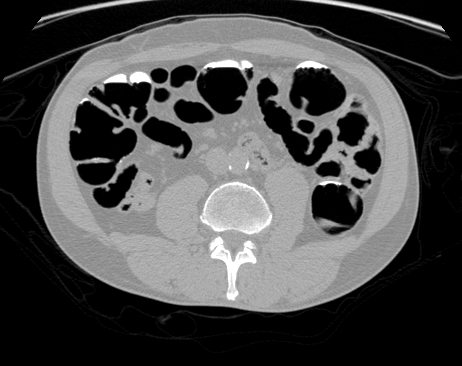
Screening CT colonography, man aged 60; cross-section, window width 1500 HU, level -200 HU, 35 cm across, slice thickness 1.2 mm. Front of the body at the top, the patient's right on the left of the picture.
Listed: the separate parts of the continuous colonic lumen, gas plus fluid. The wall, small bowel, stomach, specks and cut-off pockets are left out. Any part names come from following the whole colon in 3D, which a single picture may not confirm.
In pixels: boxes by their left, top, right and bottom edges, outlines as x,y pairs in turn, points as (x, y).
Position: prone, as the fluid layers on the anterior side.
The slice lies about 3 cm above the iliac crests. 5 separate pieces of colon lumen.
1. Loop of colon, on the patient's right: outline (84,102,89,102,121,122,121,125,112,127,113,134,119,134,127,128,136,137,132,149,114,164,111,176,96,184,85,181,77,167,82,164,106,164,114,159,103,156,75,159,72,156,70,133,73,131,79,134,82,131,75,124,78,107); 2.5 cm wide; gas-filled; some tagged residue lies along the wall.
2. Loop of colon, on the patient's right: outline (136,72,144,73,149,79,150,86,144,104,146,114,139,121,134,119,138,108,136,106,130,105,128,107,127,117,117,103,112,102,109,106,89,93,95,87,103,95,105,93,105,80,120,74,128,77); 2.3 cm wide; fluid fills about 25%, tagged (1140 HU), up to 11 mm deep, fluid at (l=104, t=72, r=149, b=85).
3. Loop of colon, near the midline: (l=197, t=60, r=251, b=113); 2.9 cm wide; 15% of it is fluid, tagged bright, near 1080 HU, up to 10 mm deep, fluid at (l=206, t=60, r=251, b=72).
4. Loop of colon, on the patient's left: (l=290, t=61, r=344, b=114); 2.8 cm wide; about 10% fluid, tagged bright, near 1090 HU, up to 8 mm deep, fluid at (l=297, t=61, r=326, b=70).
5. Loop of colon, on the patient's left: (l=312, t=181, r=362, b=224); 2.7 cm wide; a little fluid, contrast-tagged, about 660 HU, up to 5 mm deep, fluid at (l=319, t=181, r=331, b=186).
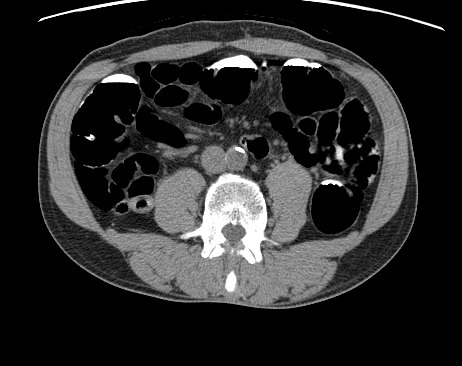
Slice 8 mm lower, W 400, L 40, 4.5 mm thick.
The open lumen of the colon shows in 5 places.
1. Loop of colon, on the patient's right: outline (115,75,124,75,135,81,139,94,136,106,134,109,130,106,124,108,132,119,129,123,124,122,117,112,112,112,112,121,123,129,110,140,114,147,112,156,100,164,82,162,72,151,72,137,90,142,105,140,85,128,85,132,74,131,73,121,101,81); 2.7 cm wide; fluid fills about 5%, tagged bright, near 1170 HU, up to 8 mm deep, fluid at (l=101, t=75, r=135, b=84).
2. Loop of colon, near the midline: (l=201, t=56, r=248, b=102); 2.2 cm wide; fluid fills about 20%, tagged (1220 HU), up to 11 mm deep, fluid at (l=220, t=56, r=247, b=70).
3. Loop of colon, on the patient's left: (l=282, t=59, r=329, b=114); 3.3 cm wide; fluid fills about 15%, tagged bright, near 990 HU, up to 10 mm deep, fluid at (l=284, t=59, r=320, b=71).
4. Loop of colon, on the patient's left: (l=313, t=180, r=358, b=232); 2.9 cm wide; about 5% fluid, tagged (870 HU), up to 7 mm deep, fluid at (l=321, t=180, r=341, b=188).
5. Loop of colon, on the patient's left: (l=329, t=83, r=343, b=106); 0.9 cm wide; filled with gas.
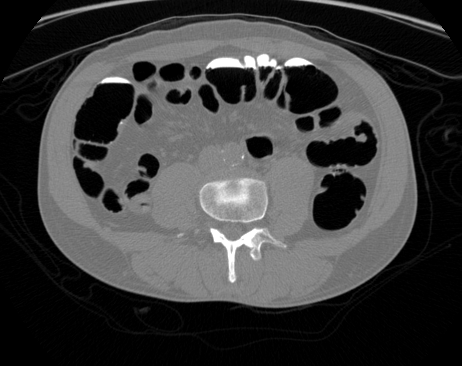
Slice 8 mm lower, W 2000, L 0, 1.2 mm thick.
The open lumen of the colon shows in 5 places.
1. Loop of colon, on the patient's right: (l=75, t=77, r=133, b=142); 3.0 cm wide; fluid fills about 5%, tagged (1120 HU), up to 6 mm deep, fluid at (l=100, t=77, r=129, b=84).
2. Loop of colon, on the patient's right: (l=80, t=144, r=106, b=159); 1.0 cm wide; filled with gas.
3. Loop of colon, near the midline: (l=206, t=55, r=256, b=103); 2.6 cm wide; fluid fills about 30%, tagged (1130 HU), up to 12 mm deep, fluid at (l=207, t=55, r=256, b=70).
4. Loop of colon, on the patient's left: outline (261,54,266,54,278,65,283,65,295,57,312,63,316,70,328,76,334,83,337,90,334,99,310,111,291,111,292,99,286,90,289,75,284,67,280,69,274,96,268,97,265,95,265,89,279,70,271,66,265,78,261,79); 3.0 cm wide; fluid fills about 20%, tagged bright, near 1140 HU, fluid at (l=260, t=54, r=312, b=71).
5. Loop of colon, on the patient's left: (l=313, t=173, r=365, b=229); 3.0 cm wide; no fluid.